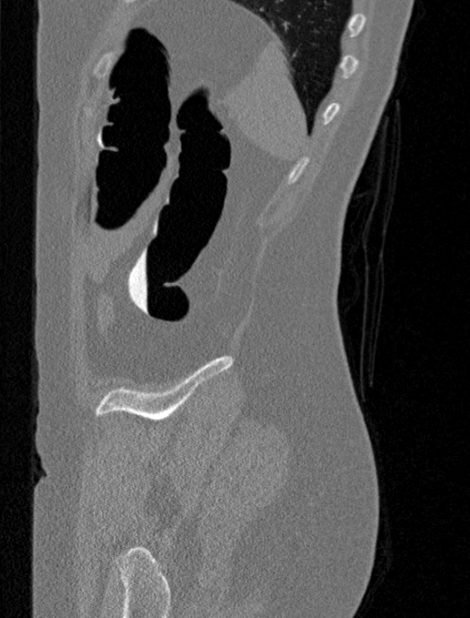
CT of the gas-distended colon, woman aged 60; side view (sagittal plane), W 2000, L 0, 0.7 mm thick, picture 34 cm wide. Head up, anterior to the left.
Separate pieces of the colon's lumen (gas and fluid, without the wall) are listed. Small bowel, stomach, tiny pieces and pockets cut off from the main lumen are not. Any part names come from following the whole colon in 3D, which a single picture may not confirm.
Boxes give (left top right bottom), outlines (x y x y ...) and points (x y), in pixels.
Patient prone: fluid settles along the front wall.
The plane lies 10 cm left of the midline. 2 separate pieces of colon lumen.
Colon at (96 29 170 228): 4.0 cm wide, gas, with bright residue at its wall. Colon at outline (201 90 206 108 221 126 217 132 229 144 229 162 221 170 226 189 207 242 185 272 162 283 164 287 179 287 188 304 179 319 165 320 146 313 131 299 128 278 143 251 156 238 161 211 170 203 172 185 180 175 180 138 186 130 179 128 177 115 183 103): 3.9 cm wide, fluid fills about 10%, tagged bright, near 890 HU, up to 15 mm deep, fluid at (128 251 148 313).